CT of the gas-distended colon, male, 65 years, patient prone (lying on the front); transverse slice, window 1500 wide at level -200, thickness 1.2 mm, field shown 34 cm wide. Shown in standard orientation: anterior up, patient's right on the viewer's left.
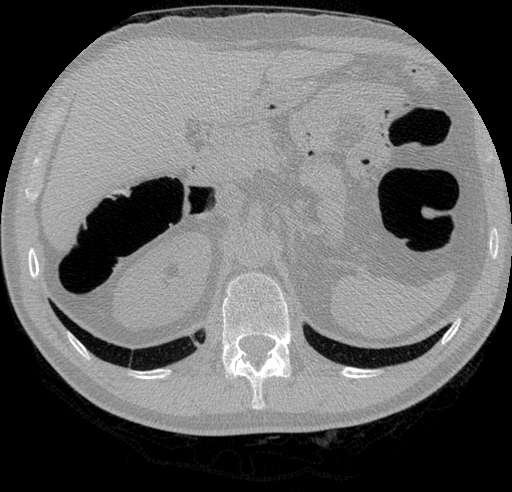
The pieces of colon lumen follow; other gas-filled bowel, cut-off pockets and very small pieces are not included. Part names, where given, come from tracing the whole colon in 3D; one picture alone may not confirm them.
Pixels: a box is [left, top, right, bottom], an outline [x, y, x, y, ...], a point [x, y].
Height: about 11 cm above the iliac crests. 3 separate pieces of colon lumen.
| Part | Side | Place | Width | Content |
| --- | --- | --- | --- | --- |
| transverse colon running into the right colic (hepatic) flexure | on the patient's right | outline [165, 177, 170, 181, 175, 178, 182, 185, 179, 219, 169, 221, 163, 231, 130, 253, 117, 255, 109, 275, 90, 290, 67, 289, 59, 267, 72, 249, 79, 246, 80, 231, 88, 229, 87, 217, 103, 200, 129, 198, 131, 188] | 3.6 cm | no fluid |
| descending colon | on the patient's left | [379, 169, 458, 250] | 3.0 cm | no fluid |
| transverse colon | on the patient's left | [389, 109, 449, 145] | 2.2 cm | filled with gas |